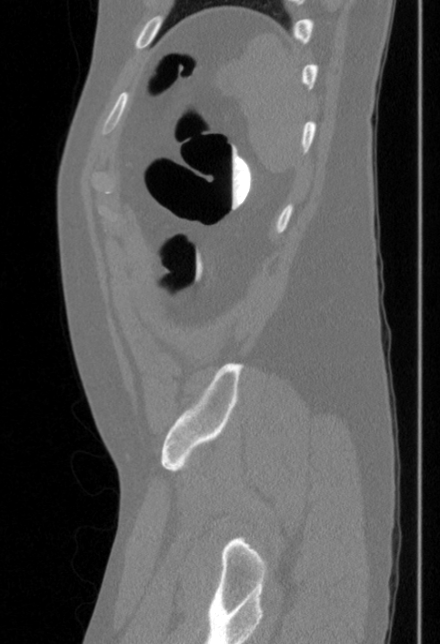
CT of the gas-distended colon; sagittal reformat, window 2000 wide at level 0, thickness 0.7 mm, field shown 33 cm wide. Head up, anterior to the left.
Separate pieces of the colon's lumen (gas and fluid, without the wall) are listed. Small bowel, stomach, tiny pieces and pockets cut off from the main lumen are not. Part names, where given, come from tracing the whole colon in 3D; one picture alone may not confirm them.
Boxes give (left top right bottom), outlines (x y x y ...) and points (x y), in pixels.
Patient supine (lying on the back): fluid settles along the back wall.
The plane lies 13 cm left of the midline. The open lumen of the colon shows in 3 places.
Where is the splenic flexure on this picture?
Outline (169 55 177 55 191 59 193 62 193 67 188 74 182 74 185 68 184 65 179 62 177 64 176 76 172 82 159 91 152 91 152 80 158 74 160 64 165 57), 1.4 cm wide, no fluid.
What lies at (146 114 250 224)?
Descending colon, 3.3 cm wide, fluid fills about 15%, tagged (1120 HU), up to 18 mm deep, fluid at (227 145 250 209).
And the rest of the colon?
Descending colon, (163 236 201 287), 2.4 cm wide, about 10% fluid, tagged (410 HU), up to 6 mm deep, fluid at (194 253 201 279).